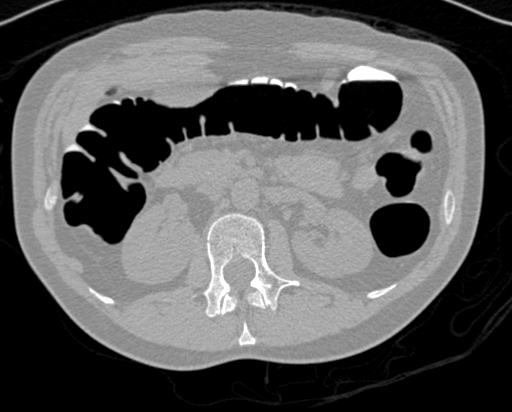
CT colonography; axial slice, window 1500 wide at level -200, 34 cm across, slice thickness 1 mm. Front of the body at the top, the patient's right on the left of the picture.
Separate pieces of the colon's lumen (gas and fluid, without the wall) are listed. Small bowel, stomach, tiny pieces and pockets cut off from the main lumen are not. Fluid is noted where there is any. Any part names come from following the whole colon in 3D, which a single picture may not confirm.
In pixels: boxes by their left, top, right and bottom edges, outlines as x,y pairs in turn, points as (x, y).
Patient prone (face down): fluid settles along the front wall.
The slice lies about 9 cm above the top of the iliac crests. The open lumen of the colon shows in 4 places.
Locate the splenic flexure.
On the patient's left, (l=411, t=131, r=430, b=151), 1.2 cm wide.
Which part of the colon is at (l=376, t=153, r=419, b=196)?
Transverse colon near the splenic flexure, 1.9 cm wide.
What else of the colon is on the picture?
Transverse colon running into the right colic (hepatic) flexure, across the midline, outline (359,65,388,72,401,91,399,112,381,131,368,123,367,136,348,139,339,124,336,138,321,136,316,123,313,138,303,139,297,131,289,140,284,132,274,137,235,130,229,120,228,133,206,134,201,113,200,134,188,137,182,126,182,140,166,136,169,154,153,169,144,171,121,150,120,161,136,177,107,167,123,190,138,183,145,195,119,241,108,242,87,223,68,223,66,203,79,203,84,195,77,190,63,196,64,156,78,152,96,161,77,137,108,135,90,121,101,107,120,106,126,99,136,106,141,98,169,109,192,108,233,82,267,78,293,84,295,92,312,98,323,95,337,108,345,79), 3.7 cm wide, 5% of it is fluid, tagged (920 HU), up to 13 mm deep, fluid at (l=344, t=65, r=395, b=84) and (l=233, t=78, r=295, b=90).
Descending colon, on the patient's left, (l=370, t=204, r=428, b=256), 3.4 cm wide.